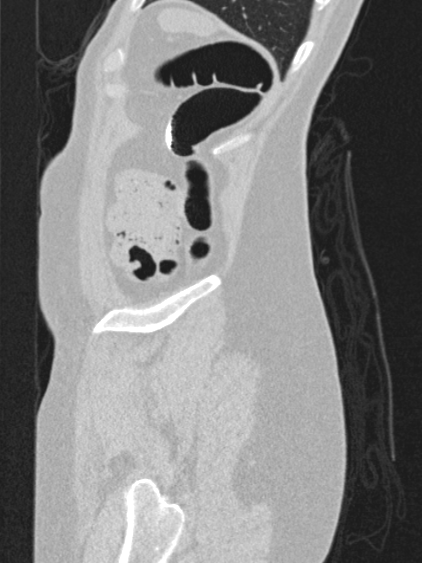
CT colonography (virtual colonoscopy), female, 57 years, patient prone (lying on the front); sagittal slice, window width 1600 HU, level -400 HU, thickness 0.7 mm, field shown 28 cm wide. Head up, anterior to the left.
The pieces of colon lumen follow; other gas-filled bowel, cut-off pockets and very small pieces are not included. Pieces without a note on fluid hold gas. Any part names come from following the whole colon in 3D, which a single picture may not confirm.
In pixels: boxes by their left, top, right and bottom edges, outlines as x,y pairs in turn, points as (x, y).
The plane lies 11 cm left of the midline. 4 separate pieces of colon lumen.
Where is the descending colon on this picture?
Outline (209,89,257,93,259,100,238,120,211,131,203,139,191,144,190,154,176,153,176,149,170,149,166,141,169,122,174,120,173,116,183,103), 2.8 cm wide, about 5% fluid, tagged bright, near 800 HU, up to 6 mm deep, fluid at (l=166, t=121, r=174, b=149); (l=185, t=163, r=209, b=230), 1.6 cm wide; (l=192, t=241, r=208, b=257), 1.0 cm wide.
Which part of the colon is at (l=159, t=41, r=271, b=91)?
Left colic (splenic) flexure, 2.8 cm wide.